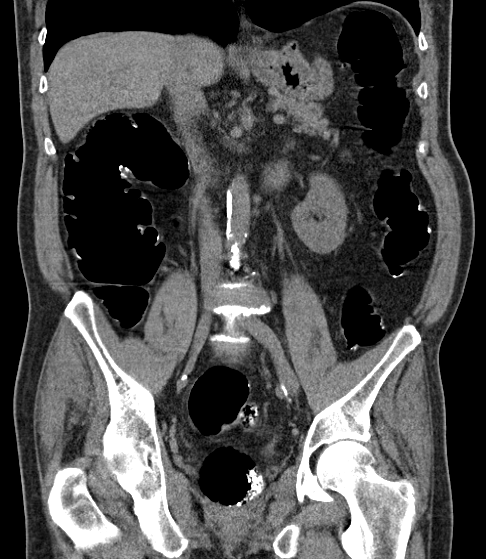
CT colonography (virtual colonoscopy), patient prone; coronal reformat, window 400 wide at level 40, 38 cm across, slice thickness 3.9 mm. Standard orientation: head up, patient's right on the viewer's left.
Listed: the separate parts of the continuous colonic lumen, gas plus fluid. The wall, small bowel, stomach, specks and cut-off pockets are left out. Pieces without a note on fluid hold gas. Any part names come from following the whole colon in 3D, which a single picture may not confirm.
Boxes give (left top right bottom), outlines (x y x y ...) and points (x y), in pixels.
7 separate pieces of colon lumen.
1. Stretch from the hepatic flexure to the cecum-ascending junction, on the patient's right: outline (137 115 145 116 141 122 155 121 179 149 186 176 165 186 140 178 123 163 117 166 126 184 122 193 135 190 134 200 145 200 150 208 149 221 136 222 135 229 142 238 153 229 152 246 162 245 163 253 146 282 91 280 70 243 66 217 79 217 66 211 65 199 76 199 64 190 67 161 82 163 77 153 98 124 123 118 140 129); 4.8 cm wide; gas-filled; some tagged residue lies along the wall.
2. Cecum, on the patient's right: outline (125 287 141 289 147 295 144 307 138 313 137 319 131 324 127 324 125 318 117 317 112 312 109 303 97 292 97 290 100 289 119 289); 2.5 cm wide.
3. Sigmoid colon near the rectum, near the midline: (189 369 246 432); 3.7 cm wide.
4. Rectum, near the midline: (202 450 252 502); 3.1 cm wide; gas, with bright residue at its wall.
5. Descending colon running into the splenic flexure, on the patient's left: outline (372 12 386 19 400 48 401 67 390 78 393 88 403 93 406 102 394 139 390 142 391 133 386 131 378 138 380 143 370 138 369 133 374 129 360 113 366 105 361 97 364 91 374 91 378 85 358 78 363 74 354 67 363 60 361 55 347 59 339 49 344 29); 3.4 cm wide.
6. Junction of the sigmoid and descending colon, on the patient's left: (344 293 381 343); 2.1 cm wide.
7. Descending colon, on the patient's left: outline (405 172 410 176 404 182 405 188 416 199 415 209 426 215 427 238 415 254 398 263 385 255 386 238 395 230 388 222 390 216 381 217 378 214 376 198 385 179 400 177); 2.6 cm wide; gas-filled; some tagged residue lies along the wall.